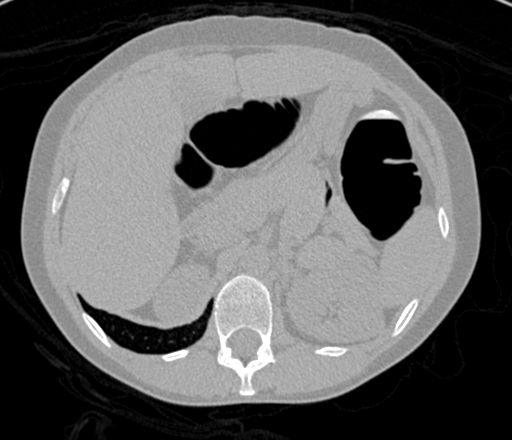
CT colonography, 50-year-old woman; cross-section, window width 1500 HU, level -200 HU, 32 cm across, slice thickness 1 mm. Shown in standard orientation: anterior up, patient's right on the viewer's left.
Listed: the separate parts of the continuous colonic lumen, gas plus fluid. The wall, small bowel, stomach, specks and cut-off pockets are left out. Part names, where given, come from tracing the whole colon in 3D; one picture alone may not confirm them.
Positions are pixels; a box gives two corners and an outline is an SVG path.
Patient prone: fluid settles along the front wall.
The slice lies about 12 cm above the top of the iliac crests. 3 separate pieces of colon lumen.
1. Transverse colon running into the hepatic flexure, on the patient's right: outline M185 144L190 146L211 169L210 178L204 185L193 187L176 171V166L182 161V149Z; 1.7 cm wide; gas only.
2. Transverse colon near the hepatic flexure, across the midline: x1=190 y1=99 x2=297 y2=166; 3.5 cm wide; filled with gas.
3. Splenic flexure, on the patient's left: x1=341 y1=110 x2=420 y2=239; 4.0 cm wide; fluid fills about 5%, contrast-tagged, about 420 HU, up to 7 mm deep, fluid at x1=361 y1=110 x2=398 y2=120.